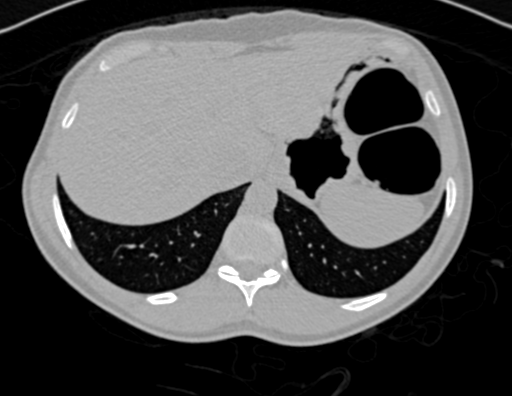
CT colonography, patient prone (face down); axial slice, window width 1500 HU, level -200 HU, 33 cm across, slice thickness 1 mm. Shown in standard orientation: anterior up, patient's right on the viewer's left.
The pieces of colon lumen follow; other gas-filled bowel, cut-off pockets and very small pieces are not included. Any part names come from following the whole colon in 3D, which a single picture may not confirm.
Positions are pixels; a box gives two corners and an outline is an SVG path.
Level: about 16 cm above the iliac crests. The open lumen of the colon shows in 2 places.
Splenic flexure, on the patient's left, at x1=345 y1=69 x2=422 y2=134: 3.7 cm wide, filled with gas. Descending colon near the splenic flexure, on the patient's left, at x1=358 y1=127 x2=439 y2=193: 4.2 cm wide, gas-filled, no fluid.